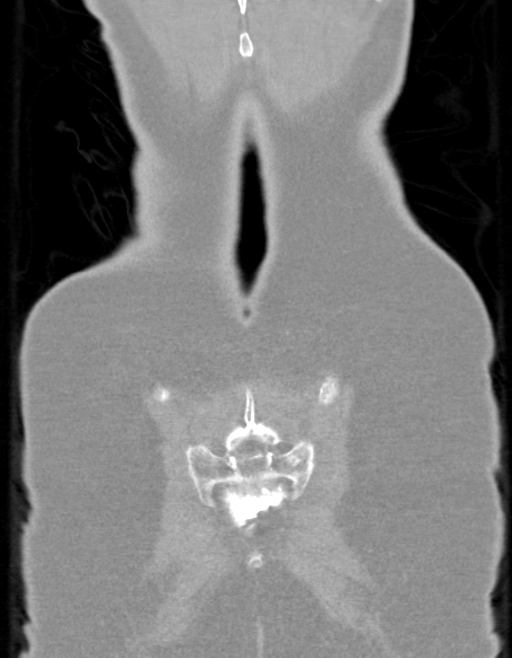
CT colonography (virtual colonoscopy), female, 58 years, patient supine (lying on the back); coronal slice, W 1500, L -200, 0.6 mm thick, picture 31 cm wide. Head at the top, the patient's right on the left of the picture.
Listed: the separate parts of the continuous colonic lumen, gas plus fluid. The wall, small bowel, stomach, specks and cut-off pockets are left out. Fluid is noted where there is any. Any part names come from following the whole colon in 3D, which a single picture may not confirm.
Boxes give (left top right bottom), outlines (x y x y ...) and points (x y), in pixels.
The open lumen of the colon shows in one place.
1. Colon, near the midline: outline (251 482 253 482 251 489 254 494 263 495 264 490 270 493 280 493 280 501 276 505 268 505 264 510 258 509 249 518 246 518 241 526 237 526 231 513 231 504 227 499 228 494 243 491 242 486 246 483 249 485); 1.7 cm wide; filled with fluid, tagged bright, near 980 HU.